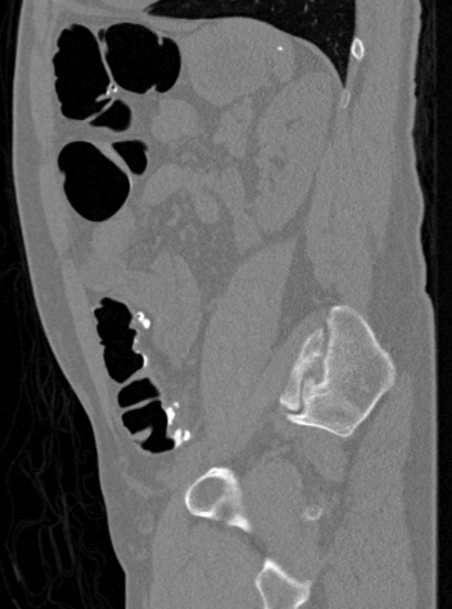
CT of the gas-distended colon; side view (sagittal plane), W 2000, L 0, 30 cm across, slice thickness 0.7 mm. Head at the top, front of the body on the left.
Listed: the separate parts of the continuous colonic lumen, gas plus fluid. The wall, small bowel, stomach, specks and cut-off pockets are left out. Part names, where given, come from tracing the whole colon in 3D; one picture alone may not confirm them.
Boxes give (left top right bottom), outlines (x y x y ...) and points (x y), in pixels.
The fluid lies against the posterior wall of the bowel, so the patient is supine (lying on the back).
The plane lies 6 cm left of the midline. 8 separate pieces of colon lumen.
1. Transverse colon: (53 26 109 119); 3.1 cm wide; filled with gas.
2. Transverse colon: (59 141 128 221); 3.9 cm wide; no fluid.
3. Transverse colon: outline (116 100 119 100 121 104 126 106 129 111 128 122 125 128 123 128 122 130 115 130 108 125 92 124 91 121 95 120 99 115 107 111); 1.6 cm wide; gas-filled, no fluid.
4. Sigmoid colon: outline (104 298 125 305 130 314 127 327 134 330 130 348 134 354 146 355 148 360 145 368 137 368 122 382 118 382 109 373 104 356 106 346 102 344 103 339 98 332 99 320 95 310 104 306 102 303); 2.0 cm wide; a little fluid, tagged bright, near 550 HU, up to 6 mm deep, fluid at (140 354 148 368).
5. Transverse colon near the left colic (splenic) flexure: (105 23 179 93); 3.5 cm wide; gas only.
6. Transverse colon: outline (125 141 138 141 139 143 143 144 144 148 142 151 145 158 145 166 141 172 132 171 123 156 114 148 113 144 124 143); 1.4 cm wide; gas-filled, no fluid.
7. Sigmoid colon: outline (144 378 147 378 148 382 154 387 157 394 153 395 152 397 142 398 141 400 136 401 135 403 127 404 126 406 121 406 119 403 119 393 121 390 124 387 129 386 134 381 140 381); 1.2 cm wide; no fluid.
8. Sigmoid colon: outline (153 401 174 405 174 417 168 432 164 434 166 439 171 439 172 434 190 434 189 438 184 439 177 447 159 452 144 449 142 445 151 435 152 425 132 433 125 426 122 417 125 413 141 409); 1.6 cm wide; about 20% fluid, contrast-tagged, about 720 HU, up to 10 mm deep, fluid at (160 404 174 432) and (171 434 190 447).